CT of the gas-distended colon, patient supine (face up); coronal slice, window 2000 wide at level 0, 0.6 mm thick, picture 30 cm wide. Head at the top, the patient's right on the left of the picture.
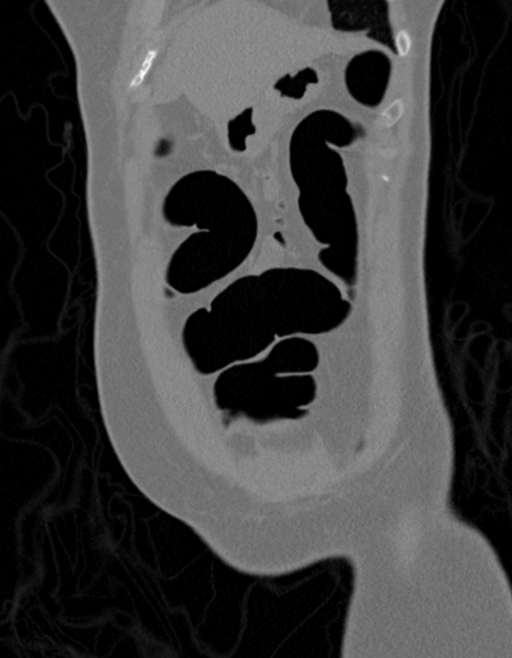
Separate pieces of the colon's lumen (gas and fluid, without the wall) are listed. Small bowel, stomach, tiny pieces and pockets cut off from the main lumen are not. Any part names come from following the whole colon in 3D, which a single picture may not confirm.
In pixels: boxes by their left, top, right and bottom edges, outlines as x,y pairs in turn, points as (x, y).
Colon lumen: 5 pieces.
1. Colon, on the patient's right: (l=165, t=171, r=255, b=293); 3.2 cm wide; filled with gas.
2. Colon, across the midline: outline (272,269,312,270,319,274,349,304,345,316,326,331,283,335,275,332,273,339,251,357,234,359,212,372,202,372,185,343,189,317,200,309,209,313,213,300,239,278,259,277); 4.0 cm wide; gas only.
3. Colon, near the midline: (l=215, t=337, r=317, b=419); 2.9 cm wide; no fluid.
4. Colon, on the patient's left: outline (318,111,337,113,355,132,347,144,324,142,340,157,344,190,354,217,356,241,350,282,321,260,321,251,330,244,319,241,305,222,299,205,301,191,291,168,294,131,307,116); 2.9 cm wide; gas only.
5. Colon, on the patient's left: (l=346, t=52, r=389, b=104); 2.4 cm wide; filled with gas.